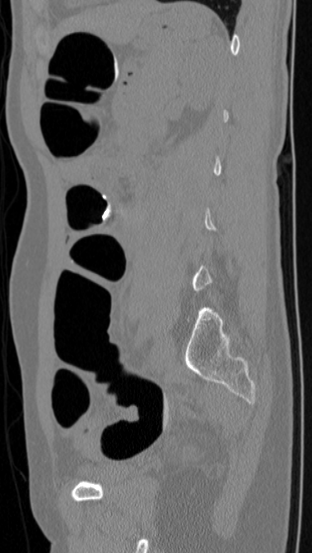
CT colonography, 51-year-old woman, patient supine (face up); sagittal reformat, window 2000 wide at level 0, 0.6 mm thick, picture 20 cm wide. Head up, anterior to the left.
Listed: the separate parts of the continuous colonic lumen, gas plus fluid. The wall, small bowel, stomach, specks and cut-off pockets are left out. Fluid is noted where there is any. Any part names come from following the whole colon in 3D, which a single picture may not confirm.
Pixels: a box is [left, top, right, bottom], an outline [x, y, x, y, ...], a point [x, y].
The plane lies 3 cm left of the midline. Colon lumen: 6 pieces.
| Part | Place | Width | Content |
| --- | --- | --- | --- |
| transverse colon | [41, 102, 97, 155] | 2.6 cm | gas |
| transverse colon near the left colic (splenic) flexure | [45, 33, 113, 103] | 3.2 cm | gas-filled; some tagged residue lies along the wall |
| sigmoid colon | [52, 370, 88, 427] | 2.3 cm | gas |
| sigmoid colon | outline [65, 270, 99, 285, 109, 294, 106, 333, 108, 342, 117, 349, 121, 372, 150, 381, 167, 398, 165, 429, 147, 447, 123, 459, 112, 459, 103, 452, 103, 431, 119, 421, 138, 421, 139, 407, 119, 404, 117, 394, 109, 391, 108, 380, 100, 382, 94, 370, 68, 363, 56, 350, 55, 301] | 3.4 cm | under 5% fluid, tagged bright, near 300 HU, up to 5 mm deep, fluid at [161, 396, 168, 428] |
| transverse colon | [66, 186, 111, 228] | 2.2 cm | 10% of it is fluid, contrast-tagged, about 680 HU, up to 7 mm deep, fluid at [101, 202, 111, 223] |
| sigmoid colon | [70, 234, 125, 279] | 2.3 cm | gas |